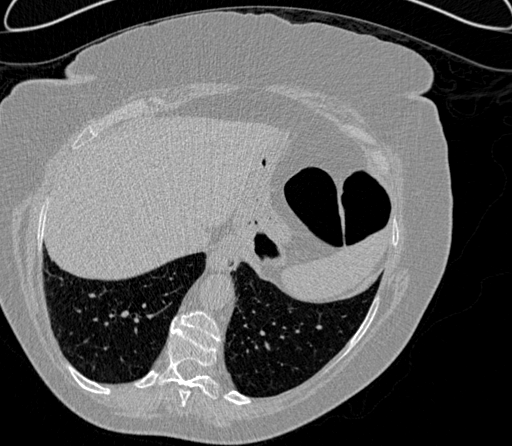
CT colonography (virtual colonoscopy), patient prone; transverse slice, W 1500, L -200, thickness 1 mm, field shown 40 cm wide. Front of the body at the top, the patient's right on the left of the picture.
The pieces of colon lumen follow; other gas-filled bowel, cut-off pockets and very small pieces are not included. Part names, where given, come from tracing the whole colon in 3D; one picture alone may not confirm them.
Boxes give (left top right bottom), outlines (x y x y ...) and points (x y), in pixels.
Height: about 18 cm above the iliac crests. The open lumen of the colon shows in 2 places.
1. Loop of colon, on the patient's left: outline (306 168 320 169 333 182 341 231 340 246 316 235 286 199 286 183); 3.8 cm wide; filled with gas.
2. Loop of colon, on the patient's left: (342 171 390 244); 3.6 cm wide; no fluid.